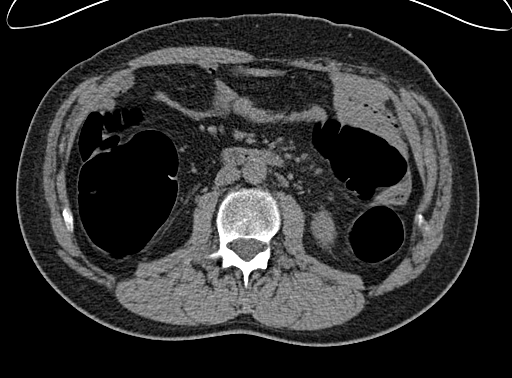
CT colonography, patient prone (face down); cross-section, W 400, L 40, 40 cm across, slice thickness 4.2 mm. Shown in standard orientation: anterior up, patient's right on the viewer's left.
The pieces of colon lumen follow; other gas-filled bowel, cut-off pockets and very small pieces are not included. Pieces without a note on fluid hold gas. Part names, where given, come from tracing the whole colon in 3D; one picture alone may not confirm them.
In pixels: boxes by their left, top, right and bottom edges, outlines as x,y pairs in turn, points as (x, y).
Level: about 7 cm above the top of the iliac crests. 3 separate pieces of colon lumen.
1. Stretch from the ascending colon to the cecum, on the patient's right: (l=79, t=131, r=176, b=252); 5.8 cm wide.
2. Transverse colon, on the patient's left: outline (330,122,338,125,335,141,345,127,384,141,404,162,405,169,400,178,390,184,373,184,370,192,350,188,347,184,352,178,349,175,341,177,319,146,321,133); 3.7 cm wide.
3. Descending colon, on the patient's left: (l=354, t=208, r=402, b=260); 3.6 cm wide.